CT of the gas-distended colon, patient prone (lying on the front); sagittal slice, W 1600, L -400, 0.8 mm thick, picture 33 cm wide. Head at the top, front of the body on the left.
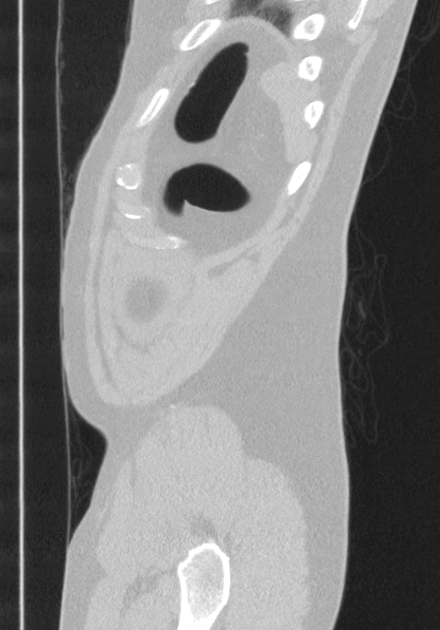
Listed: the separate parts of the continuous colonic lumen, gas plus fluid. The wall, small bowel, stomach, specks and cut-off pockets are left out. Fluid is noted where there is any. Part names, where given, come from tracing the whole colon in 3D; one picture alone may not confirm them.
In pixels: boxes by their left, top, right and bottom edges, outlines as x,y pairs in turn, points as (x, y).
The plane lies 14 cm left of the midline. The open lumen of the colon shows in 2 places.
Colon at (l=166, t=165, r=246, b=210): 3.1 cm wide. Colon at outline (235,44,245,46,242,52,244,73,215,131,199,140,184,138,176,128,176,117,183,101,209,63): 3.1 cm wide.